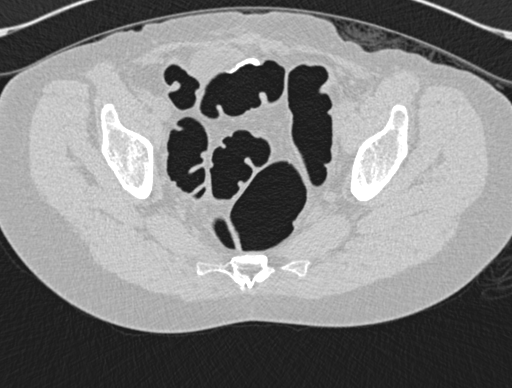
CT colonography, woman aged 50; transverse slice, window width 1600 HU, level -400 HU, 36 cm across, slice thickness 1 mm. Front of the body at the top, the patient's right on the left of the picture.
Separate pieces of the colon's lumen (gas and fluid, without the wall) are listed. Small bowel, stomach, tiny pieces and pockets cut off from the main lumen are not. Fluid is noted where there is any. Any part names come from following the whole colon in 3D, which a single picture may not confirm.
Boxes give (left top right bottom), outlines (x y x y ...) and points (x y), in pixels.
Patient prone (face down): fluid settles along the front wall.
Level: about 11 cm below the top of the iliac crests. 6 separate pieces of colon lumen.
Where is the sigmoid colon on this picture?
On the patient's right, (167 118 206 191), 2.3 cm wide; near the midline, outline (250 59 259 61 261 66 266 61 272 61 283 69 279 96 270 101 266 92 261 90 257 94 260 103 239 114 226 113 219 103 214 106 217 112 215 117 203 113 201 104 210 82 220 74 227 74 238 63), 3.0 cm wide, 5% of it is fluid, tagged (980 HU), fluid at (228 59 260 73); near the midline, outline (237 131 246 131 254 138 265 141 269 153 266 161 260 165 255 165 249 156 245 156 243 162 251 169 248 178 236 182 238 189 229 198 216 197 213 194 210 171 214 166 213 153 219 147 225 149 227 146 223 140 232 137), 2.2 cm wide; sigmoid colon near the rectum, near the midline, (231 162 305 250), 4.1 cm wide; on the patient's left, (288 65 331 185), 2.7 cm wide.
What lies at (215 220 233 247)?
Upper rectum or lowest sigmoid colon, 0.8 cm wide.
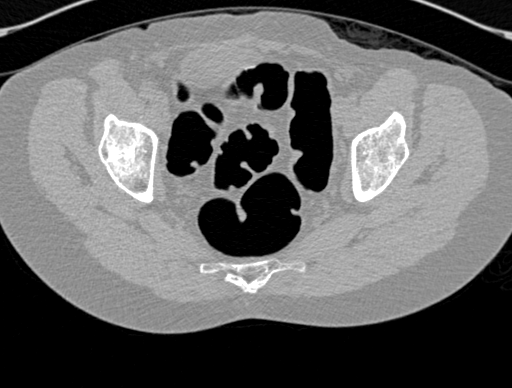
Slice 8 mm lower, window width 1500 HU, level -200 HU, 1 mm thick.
Colon lumen: 6 pieces.
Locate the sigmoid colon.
On the patient's right, (167 112 214 175), 2.7 cm wide; on the patient's right, (203 104 222 122), 0.9 cm wide; near the midline, outline (254 124 265 130 267 136 276 142 277 152 271 157 270 163 260 171 253 169 247 161 241 160 239 166 251 175 243 185 237 187 229 184 226 188 217 187 215 168 218 156 223 154 221 146 227 143 229 136 237 130 241 130 245 138 250 140 253 135 247 126), 2.1 cm wide; near the midline, outline (265 63 277 64 288 74 286 97 280 106 273 109 262 106 261 96 264 92 264 86 261 81 252 86 251 95 241 91 237 84 237 78 244 71 252 70), 1.8 cm wide; on the patient's left, (289 72 332 191), 2.8 cm wide.
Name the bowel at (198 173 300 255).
Upper rectum or lowest sigmoid colon, 3.4 cm wide.
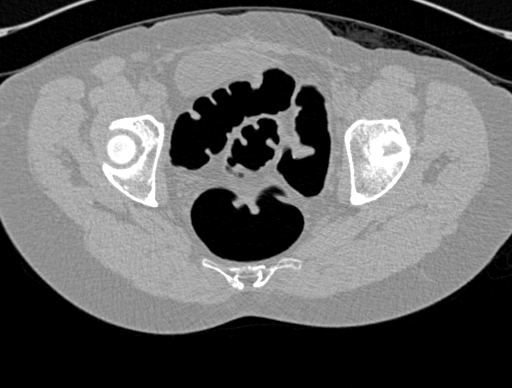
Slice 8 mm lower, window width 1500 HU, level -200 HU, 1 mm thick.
4 separate pieces of colon lumen.
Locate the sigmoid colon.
Near the midline, outline (273 69 294 82 285 109 244 115 225 133 220 150 215 153 209 147 203 150 208 160 197 168 172 162 171 141 177 119 184 113 195 121 201 118 193 107 196 100 205 97 215 106 213 93 224 89 230 96 229 86 236 82 247 82 252 90 257 90 263 83 263 74), 2.6 cm wide; near the midline, outline (260 119 270 119 276 125 277 143 271 137 267 137 264 140 265 145 273 150 273 155 256 169 249 168 239 162 231 165 228 159 233 157 232 148 235 140 237 139 242 146 246 146 248 140 243 136 242 129 250 125 254 130 257 130 260 127 258 123), 1.8 cm wide; on the patient's left, outline (303 87 314 88 322 97 329 137 322 187 313 195 304 195 294 188 278 169 283 154 288 150 294 160 311 156 316 151 311 145 301 142 296 129 296 118 303 108 296 103 296 99), 2.4 cm wide.
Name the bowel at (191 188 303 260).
Upper rectum or lowest sigmoid colon, 3.5 cm wide.